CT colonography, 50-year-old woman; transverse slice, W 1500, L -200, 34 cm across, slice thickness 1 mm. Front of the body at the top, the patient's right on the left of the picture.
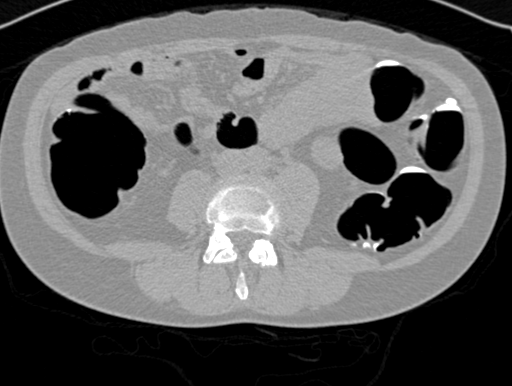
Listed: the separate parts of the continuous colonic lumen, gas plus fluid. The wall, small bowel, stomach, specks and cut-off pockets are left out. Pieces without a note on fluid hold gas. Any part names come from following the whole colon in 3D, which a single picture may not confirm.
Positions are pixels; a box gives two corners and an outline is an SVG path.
Position: prone (lying on the front), as the fluid layers on the anterior side.
The slice lies about 3 cm above the iliac crests. Colon lumen: 5 pieces.
1. Ascending colon near the cecum, on the patient's right: x1=50 y1=94 x2=144 y2=217; 5.2 cm wide.
2. Descending colon, on the patient's left: outline M407 167L423 169L449 191L450 200L442 214L429 225L416 215L418 236L413 234L410 239L383 250L377 248L385 240L373 239L367 223L364 224L365 238L359 232L356 239L344 237L338 229L341 216L367 194L383 197L380 206L388 208L393 199L388 189Z; 3.0 cm wide; under 5% fluid, contrast-tagged, about 1120 HU, up to 5 mm deep, fluid at x1=400 y1=167 x2=425 y2=174.
3. Sigmoid colon, on the patient's left: x1=340 y1=129 x2=395 y2=183; 2.8 cm wide.
4. Transverse colon, on the patient's left: x1=371 y1=61 x2=422 y2=121; 2.8 cm wide; about 5% fluid, tagged bright, near 1010 HU, up to 6 mm deep, fluid at x1=375 y1=61 x2=399 y2=69.
5. Transverse colon, on the patient's left: x1=419 y1=98 x2=462 y2=170; 2.3 cm wide; fluid fills about 10%, contrast-tagged, about 1050 HU, up to 11 mm deep, fluid at x1=433 y1=98 x2=460 y2=113.